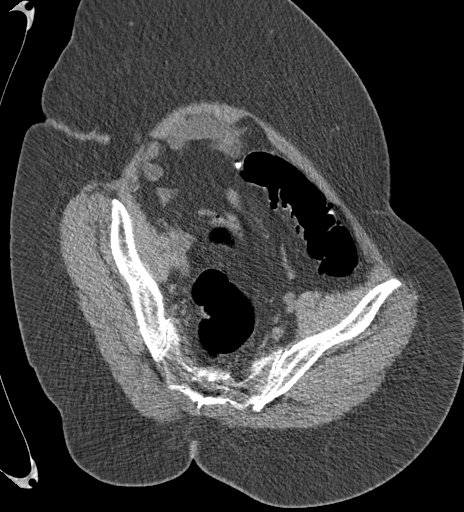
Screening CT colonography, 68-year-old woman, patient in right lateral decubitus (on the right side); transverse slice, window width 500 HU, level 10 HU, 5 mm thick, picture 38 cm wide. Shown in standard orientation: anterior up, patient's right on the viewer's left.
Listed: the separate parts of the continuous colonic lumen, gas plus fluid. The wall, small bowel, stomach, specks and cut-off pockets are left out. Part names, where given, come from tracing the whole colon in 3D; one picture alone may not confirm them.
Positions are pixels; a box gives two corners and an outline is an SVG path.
Height: about 8 cm below the iliac crests. The open lumen of the colon shows in 2 places.
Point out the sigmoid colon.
Sigmoid colon near the rectum, near the midline, x1=194 y1=270 x2=252 y2=351, 3.3 cm wide, gas-filled, no fluid; on the patient's left, outline M256 153L277 157L289 164L322 196L323 206L328 208L324 213L333 220L323 232L327 234L336 227L346 230L354 249L352 268L338 274L323 270L328 256L323 253L318 258L308 250L305 228L292 213V204L286 201L283 205V187L276 188V201L272 202L269 185L250 180L243 174L246 159Z, 2.6 cm wide, gas-filled; some tagged residue lies along the wall.
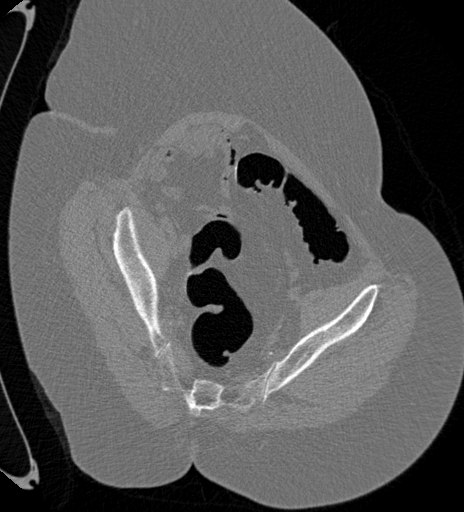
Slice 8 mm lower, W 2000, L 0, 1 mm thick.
Colon lumen: 4 pieces.
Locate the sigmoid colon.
Sigmoid colon near the rectum, near the midline, outline M210 268L222 274L248 311L252 325L251 332L237 349L222 351L221 355L227 360L220 365L209 363L200 356L193 344L192 331L203 313L216 315L224 306L222 303L197 306L187 291L189 278Z, 3.2 cm wide, filled with gas; near the midline, outline M215 221L226 222L238 233L240 246L237 255L229 258L223 254L222 248L217 246L204 261L196 265L193 264L190 257L193 237L204 226Z, 2.1 cm wide, gas-filled, no fluid; near the midline, x1=238 y1=153 x2=283 y2=191, 2.1 cm wide, no fluid; on the patient's left, outline M289 175L321 202L335 222V231L344 234L347 251L341 260L318 258L317 262H314L315 256L310 251L309 243L304 240V228L293 211L298 202L296 199H288L286 203L284 186Z, 2.6 cm wide, gas only.
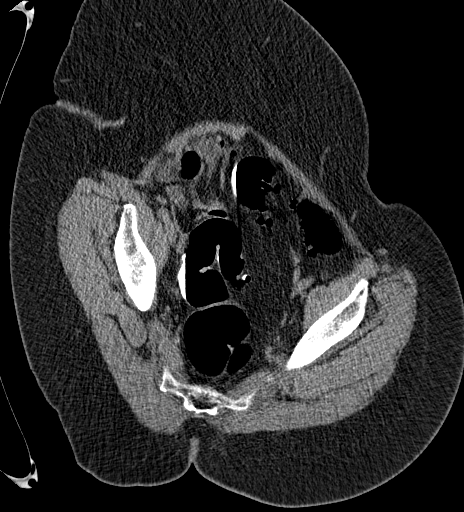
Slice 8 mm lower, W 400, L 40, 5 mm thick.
The open lumen of the colon shows in 5 places.
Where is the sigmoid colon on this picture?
Near the midline, outline M212 219L224 220L236 230L239 238L237 258L241 261V267L233 276L223 271L220 261L222 245L217 241L211 262L198 270L200 274L215 272L221 280L224 296L195 305L182 295L178 274L183 264L182 256L190 247L191 234Z, 2.5 cm wide, 5% of it is fluid, tagged (700 HU), up to 7 mm deep, fluid at x1=178 y1=260 x2=186 y2=298; near the midline, outline M246 159L262 160L268 165L267 168L264 167L260 171L262 177L258 180L259 183L269 187V189H266L262 185L258 187L259 190L256 194L260 196V200H258L257 203L262 205L261 207H255L243 201L237 191L235 194L234 193L231 182L232 171L235 166L237 168L238 165Z, 2.2 cm wide, 5% of it is fluid, tagged (720 HU), up to 4 mm deep, fluid at x1=231 y1=175 x2=235 y2=187; on the patient's left, outline M309 207L319 211L320 215H325L327 217L326 221L328 223L330 222L335 228L339 239L337 246L333 250H328L318 244L317 245L310 235L307 237L306 240L308 243H306V236L309 231L307 229V224L302 223L305 220L302 213L303 210L305 212L306 208L308 209Z, 1.9 cm wide, gas-filled, no fluid.
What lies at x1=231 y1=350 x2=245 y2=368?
Rectum, 0.9 cm wide, no fluid.
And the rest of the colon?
Upper rectum or lowest sigmoid colon, near the midline, x1=185 y1=307 x2=247 y2=373, 3.4 cm wide, filled with gas.